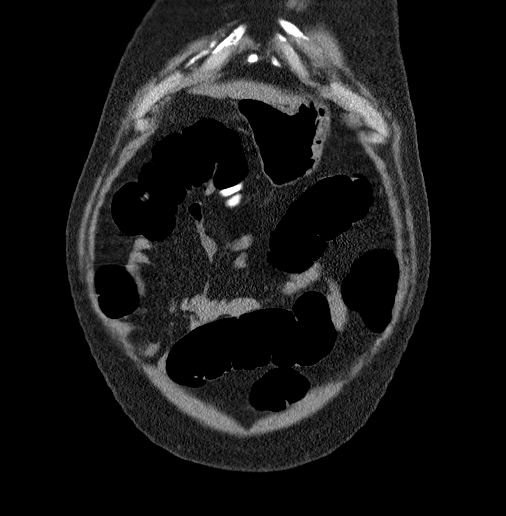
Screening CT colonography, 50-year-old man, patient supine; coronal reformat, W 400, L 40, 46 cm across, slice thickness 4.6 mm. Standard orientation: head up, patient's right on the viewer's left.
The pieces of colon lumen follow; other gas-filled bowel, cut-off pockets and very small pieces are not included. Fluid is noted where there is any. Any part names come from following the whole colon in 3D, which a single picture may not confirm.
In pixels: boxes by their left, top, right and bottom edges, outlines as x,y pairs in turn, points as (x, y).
6 separate pieces of colon lumen.
Cecum near the ascending colon, on the patient's right, at (l=97, t=268, r=136, b=317): 2.8 cm wide. Transverse colon, on the patient's right, at outline (201,121,214,121,234,134,245,174,218,186,215,175,219,162,215,160,207,179,196,185,190,180,188,187,183,182,184,192,178,202,173,201,175,207,165,205,174,219,168,233,155,238,123,231,114,218,116,194,133,184,140,190,134,193,137,199,150,205,154,196,145,188,143,177,150,165,157,166,153,161,156,146,174,134,182,137,185,130): 4.2 cm wide, gas, with bright residue at its wall. Sigmoid colon, across the midline, at outline (313,293,324,299,333,331,329,350,317,360,280,365,269,353,265,363,235,367,230,359,230,367,216,376,208,377,205,372,191,374,190,379,197,383,178,381,169,372,173,348,196,329,219,320,239,321,243,315,260,310,289,312,298,323,294,307,301,297): 4.3 cm wide. Sigmoid colon, on the patient's left, at (l=253, t=368, r=304, b=408): 2.8 cm wide. Transverse colon, on the patient's left, at outline (336,176,346,177,351,183,364,183,369,202,363,216,354,220,350,217,348,227,335,236,326,238,315,233,324,247,309,264,300,269,281,266,270,246,273,233,308,189): 4.6 cm wide. Descending colon, on the patient's left, at (l=344, t=253, r=396, b=330): 4.3 cm wide.